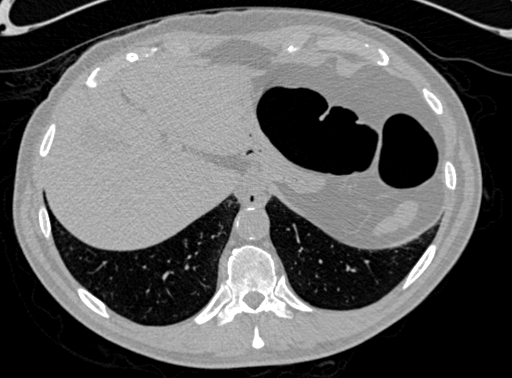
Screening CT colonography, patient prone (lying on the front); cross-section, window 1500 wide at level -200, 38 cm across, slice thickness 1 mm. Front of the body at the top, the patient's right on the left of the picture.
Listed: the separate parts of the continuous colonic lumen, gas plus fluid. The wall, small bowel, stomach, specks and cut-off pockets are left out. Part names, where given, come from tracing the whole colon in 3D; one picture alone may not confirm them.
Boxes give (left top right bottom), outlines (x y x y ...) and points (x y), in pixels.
Height: about 22 cm above the top of the iliac crests. 2 separate pieces of colon lumen.
1. Loop of colon, on the patient's left: (257 87 377 174); 4.3 cm wide; filled with gas.
2. Loop of colon, on the patient's left: (379 114 437 187); 4.2 cm wide; no fluid.